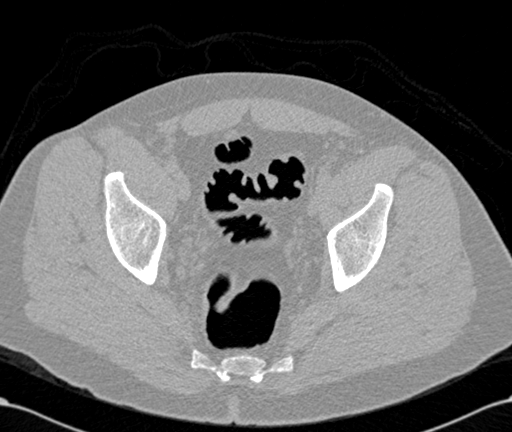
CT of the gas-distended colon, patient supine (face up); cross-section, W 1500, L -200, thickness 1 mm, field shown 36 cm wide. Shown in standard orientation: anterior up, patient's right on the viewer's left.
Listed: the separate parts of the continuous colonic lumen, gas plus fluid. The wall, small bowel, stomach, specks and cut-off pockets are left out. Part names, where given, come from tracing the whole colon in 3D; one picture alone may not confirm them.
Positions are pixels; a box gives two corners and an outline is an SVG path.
The slice lies about 11 cm below the top of the iliac crests. 3 separate pieces of colon lumen.
1. Sigmoid colon, near the midline: outline M291 157L298 160L303 168L301 173L303 182L299 179L292 182L299 190L297 196L241 198L231 191L227 195V200L235 204L236 208L210 210L207 207L205 193L210 191L208 183L212 186L216 184L214 173H218L220 169L229 175L235 170L240 171L242 173L240 184L245 186L248 177L253 189L259 194L261 192L259 175L264 177L267 187L272 190L279 178L269 172L270 165L274 160L286 164Z; 1.5 cm wide; gas-filled, no fluid.
2. Rectum, near the midline: x1=207 y1=278 x2=279 y2=348; 3.3 cm wide; filled with gas.
3. Sigmoid colon, near the midline: outline M254 215L260 217L258 226H263V230L268 232L263 236L252 237L248 240L244 237L238 241H233L231 239L234 235V231L230 230L225 233L224 231L227 226L221 225L219 222L221 220L231 219L234 217L238 218L241 216H244L245 219L248 220Z; 1.3 cm wide; gas-filled, no fluid.
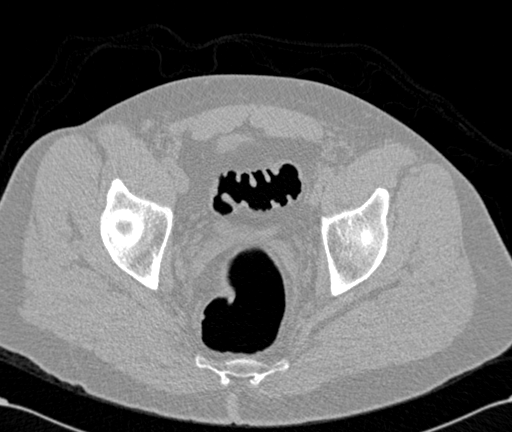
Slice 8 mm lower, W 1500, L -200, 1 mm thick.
Colon lumen: 2 pieces.
1. Rectum, near the midline: x1=202 y1=251 x2=284 y2=352; 3.8 cm wide; gas only.
2. Sigmoid colon, near the midline: outline M286 164L296 170V177L300 182V190L295 198L287 193L283 205L271 198L269 208L255 209L245 199L237 202L224 191L219 195L220 199L231 210L221 213L215 209L214 198L219 192L221 176L225 178L231 171L235 174V181L239 183L242 174H247L248 184L255 188L257 181L253 173L260 171L264 180L270 183L271 176L267 170L277 176Z; 1.5 cm wide; gas only.
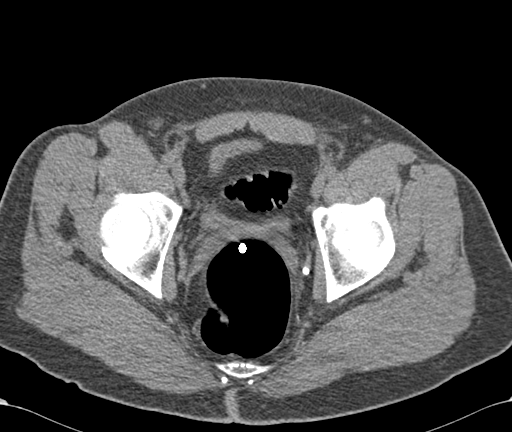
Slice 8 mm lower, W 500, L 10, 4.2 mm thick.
The open lumen of the colon shows in 2 places.
1. Rectum, near the midline: x1=202 y1=242 x2=289 y2=356; 4.7 cm wide; gas, with bright residue at its wall.
2. Sigmoid colon, near the midline: outline M272 174H282L287 177L288 184L286 186V197L284 200L279 197L276 202L272 195L269 197L271 204L269 208H249L243 198L233 192L239 183H252L254 178L258 176L267 180Z; 1.8 cm wide; no fluid.